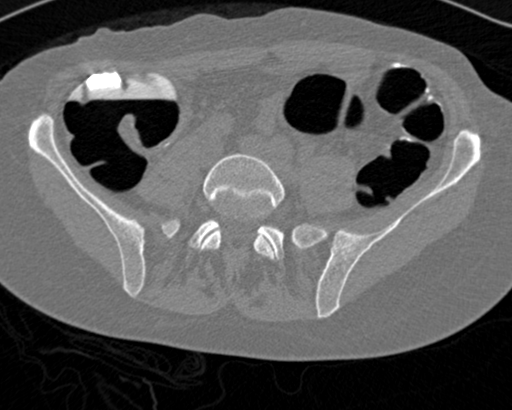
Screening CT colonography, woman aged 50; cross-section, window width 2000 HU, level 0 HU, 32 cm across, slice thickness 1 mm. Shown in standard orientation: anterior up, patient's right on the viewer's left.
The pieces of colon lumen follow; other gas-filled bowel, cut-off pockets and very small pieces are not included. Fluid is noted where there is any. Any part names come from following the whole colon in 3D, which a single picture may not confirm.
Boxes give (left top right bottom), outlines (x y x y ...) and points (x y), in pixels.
Position: prone (lying on the front), as the fluid layers on the anterior side.
Height: about 4 cm below the top of the iliac crests. The open lumen of the colon shows in 6 places.
| Part | Side | Place | Width | Content |
| --- | --- | --- | --- | --- |
| cecum near the ascending colon | on the patient's right | outline (112 71 123 84 129 77 162 75 174 89 177 108 172 130 150 146 142 141 135 114 126 112 120 118 115 127 118 136 146 162 139 180 121 190 107 187 91 174 91 169 106 164 106 160 88 164 78 161 71 150 75 135 64 118 65 105 78 85 82 85 85 95 92 74) | 3.1 cm | fluid fills about 30%, tagged (600 HU), up to 20 mm deep, fluid at (68 71 176 102) |
| sigmoid colon | on the patient's left | (285 75 344 132) | 3.1 cm | gas |
| sigmoid colon | on the patient's left | (346 97 362 125) | 0.8 cm | gas |
| sigmoid-descending junction | on the patient's left | outline (396 141 425 147 428 151 425 167 395 196 385 195 385 203 370 206 362 204 357 198 358 192 372 197 374 195 369 185 357 181 359 172 380 156 390 160 392 145) | 2.2 cm | gas |
| sigmoid colon | on the patient's left | (377 69 425 112) | 2.2 cm | gas, with bright residue at its wall |
| sigmoid colon | on the patient's left | (404 104 442 140) | 2.1 cm | gas |